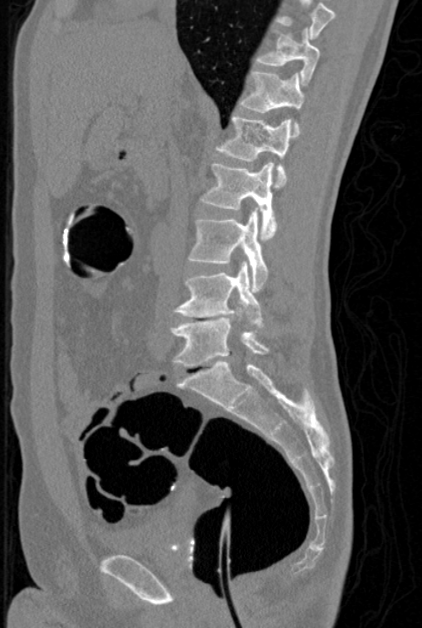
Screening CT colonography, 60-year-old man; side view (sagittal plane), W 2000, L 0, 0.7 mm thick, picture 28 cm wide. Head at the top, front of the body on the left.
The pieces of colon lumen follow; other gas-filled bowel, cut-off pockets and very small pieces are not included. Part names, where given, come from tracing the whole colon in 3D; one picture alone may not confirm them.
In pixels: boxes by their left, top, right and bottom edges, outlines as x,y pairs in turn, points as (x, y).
Position: prone, as the fluid layers on the anterior side.
The plane lies 2 cm right of the midline. 4 separate pieces of colon lumen.
Transverse colon at (l=63, t=206, r=132, b=276): 3.5 cm wide, about 10% fluid, contrast-tagged, about 830 HU, up to 7 mm deep, fluid at (l=63, t=221, r=72, b=265). Sigmoid colon at outline (156,392,177,397,184,408,199,412,201,421,180,456,167,445,148,448,137,431,131,435,121,425,118,428,118,435,141,451,139,457,128,460,129,466,161,456,173,465,176,473,168,492,158,501,128,503,123,493,116,496,103,489,101,477,87,463,84,448,95,431,113,427,122,403): 3.4 cm wide, filled with gas. Rectum near the sigmoid colon at outline (217,418,230,420,275,449,295,476,308,507,307,530,299,546,262,569,232,576,232,516,227,505,219,528,214,571,221,595,212,584,195,575,188,560,189,539,195,535,200,517,232,496,230,486,222,489,211,484,189,464,207,424): 5.1 cm wide, a little fluid, tagged bright, near 410 HU, up to 5 mm deep, fluid at (l=188, t=536, r=195, b=567). Loop of colon at (l=222, t=544, r=240, b=627): 0.2 cm wide, no fluid.